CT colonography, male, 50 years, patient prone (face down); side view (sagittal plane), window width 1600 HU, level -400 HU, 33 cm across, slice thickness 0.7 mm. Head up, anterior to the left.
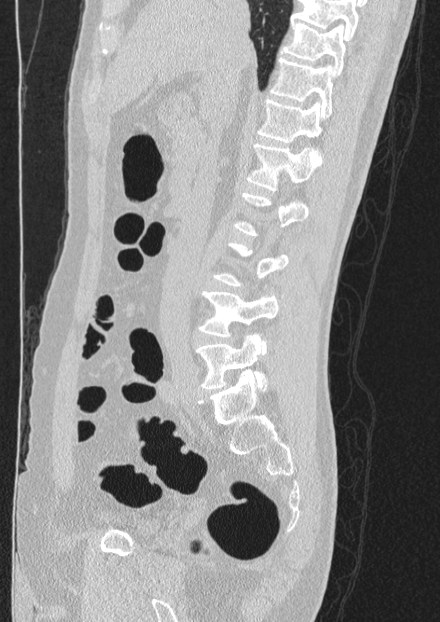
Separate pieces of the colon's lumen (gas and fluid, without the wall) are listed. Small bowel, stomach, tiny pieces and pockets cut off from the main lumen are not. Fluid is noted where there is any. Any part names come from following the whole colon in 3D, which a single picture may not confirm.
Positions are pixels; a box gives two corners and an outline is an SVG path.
The plane lies 2 cm right of the midline. The open lumen of the colon shows in 4 places.
1. Sigmoid colon: outline M127 465L132 466L136 474H144L151 485H158L161 489L160 496L144 505L134 507L118 500L101 487L105 477L100 474L102 471L108 467L114 469Z; 2.4 cm wide.
2. Transverse colon: x1=123 y1=135 x2=162 y2=201; 2.9 cm wide.
3. Sigmoid colon: outline M153 417L159 419L157 423L160 425L166 420L173 423L171 435L184 443L179 447L182 455L191 452L205 461V473L194 492L182 493L168 486L159 477L157 466L149 464L142 456V448L146 442L141 439L139 423L143 420L146 424L149 423Z; 2.6 cm wide.
4. Rectum: x1=208 y1=483 x2=278 y2=558; 4.0 cm wide.